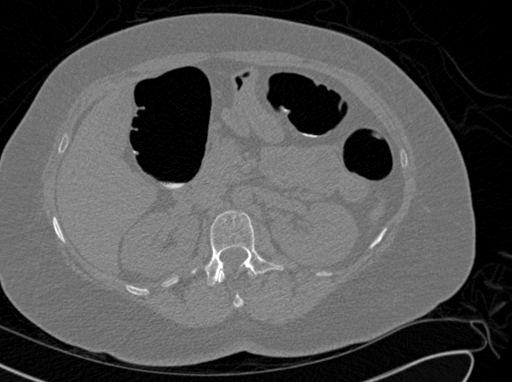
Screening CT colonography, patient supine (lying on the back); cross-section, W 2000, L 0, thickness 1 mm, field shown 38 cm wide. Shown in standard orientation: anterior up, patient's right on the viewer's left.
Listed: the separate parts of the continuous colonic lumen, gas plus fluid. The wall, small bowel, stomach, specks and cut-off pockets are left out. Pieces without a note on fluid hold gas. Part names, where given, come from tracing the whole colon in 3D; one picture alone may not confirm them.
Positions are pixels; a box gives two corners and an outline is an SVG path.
The slice lies about 10 cm above the top of the iliac crests. 3 separate pieces of colon lumen.
Hepatic flexure, on the patient's right, at x1=130 y1=67 x2=210 y2=181: 5.1 cm wide, gas-filled; some tagged residue lies along the wall. Transverse colon, on the patient's left, at outline M279 73L300 75L311 80L317 87L322 85L328 91L332 90L340 98L337 109L340 112L345 103V113L333 127L323 133L299 130L289 119L291 110L282 104L275 108L267 97L269 80Z: 3.4 cm wide, gas, with bright residue at its wall. Descending colon, on the patient's left, at x1=344 y1=129 x2=391 y2=179: 2.9 cm wide.